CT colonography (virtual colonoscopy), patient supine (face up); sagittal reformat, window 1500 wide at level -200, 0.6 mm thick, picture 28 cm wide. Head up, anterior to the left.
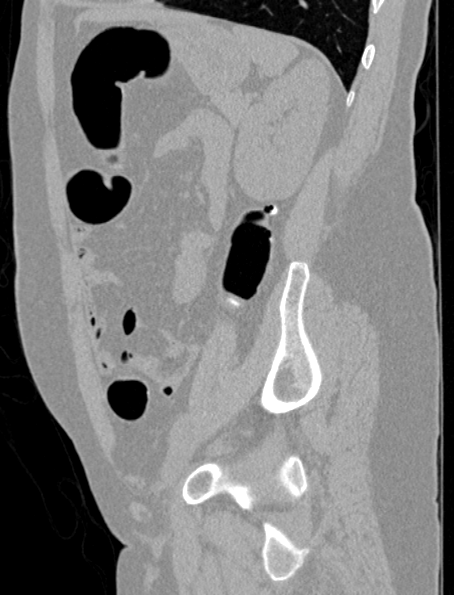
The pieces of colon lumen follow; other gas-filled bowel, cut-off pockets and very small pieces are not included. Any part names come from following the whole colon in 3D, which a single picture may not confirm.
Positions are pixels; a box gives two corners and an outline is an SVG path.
The plane lies 6 cm left of the midline. Colon lumen: 4 pieces.
Transverse colon at x1=67 y1=171 x2=130 y2=222: 2.5 cm wide, no fluid. Left colic (splenic) flexure running into the transverse colon at outline M114 28L157 33L167 43L169 57L160 74L147 76L142 69L125 82L114 81L120 91L118 140L115 146L98 147L89 140L76 115L71 79L82 51L97 35Z: 3.1 cm wide, gas only. Sigmoid colon at x1=108 y1=381 x2=146 y2=419: 2.2 cm wide, no fluid. Descending colon near the sigmoid colon at x1=224 y1=211 x2=269 y2=298: 2.3 cm wide, gas only.